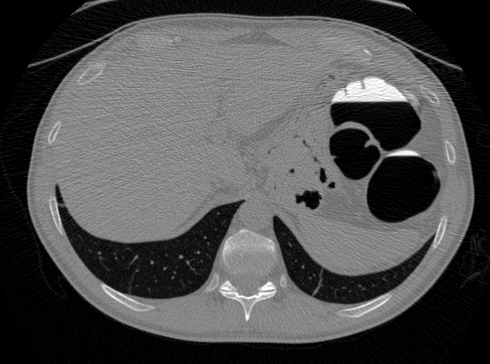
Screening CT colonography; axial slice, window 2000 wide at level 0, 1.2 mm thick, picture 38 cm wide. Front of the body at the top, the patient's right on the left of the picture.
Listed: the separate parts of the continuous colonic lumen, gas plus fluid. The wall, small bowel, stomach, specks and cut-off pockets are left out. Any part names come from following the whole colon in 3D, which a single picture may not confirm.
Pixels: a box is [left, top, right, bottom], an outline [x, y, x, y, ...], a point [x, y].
The fluid lies against the front wall of the bowel, so the patient is prone (lying on the front).
Height: about 17 cm above the top of the iliac crests. 3 separate pieces of colon lumen.
1. Colonic loop, on the patient's left: [330, 129, 379, 178]; 2.6 cm wide; gas-filled, no fluid.
2. Colonic loop, on the patient's left: outline [367, 77, 380, 78, 409, 92, 416, 100, 417, 104, 410, 105, 419, 119, 419, 128, 402, 146, 389, 150, 383, 148, 371, 129, 361, 122, 334, 123, 331, 108, 336, 92, 352, 81]; 3.9 cm wide; about 40% fluid, contrast-tagged, about 860 HU, up to 23 mm deep, fluid at [332, 77, 417, 106].
3. Colonic loop, on the patient's left: [367, 150, 439, 221]; 4.8 cm wide; about 5% fluid, tagged (860 HU), up to 6 mm deep, fluid at [389, 150, 419, 157].